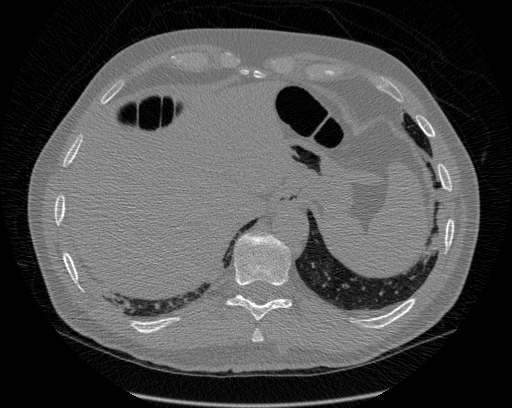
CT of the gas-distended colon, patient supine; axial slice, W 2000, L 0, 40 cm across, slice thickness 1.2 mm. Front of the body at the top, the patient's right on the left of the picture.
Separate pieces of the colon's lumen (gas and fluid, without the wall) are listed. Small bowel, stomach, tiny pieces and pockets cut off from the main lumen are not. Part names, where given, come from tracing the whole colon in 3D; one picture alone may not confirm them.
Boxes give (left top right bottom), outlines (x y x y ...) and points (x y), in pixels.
The slice lies about 22 cm above the top of the iliac crests. Colon lumen: 5 pieces.
| Part | Side | Place | Width | Content |
| --- | --- | --- | --- | --- |
| colon | on the patient's right | (121 105 135 122) | 1.1 cm | no fluid |
| colon | on the patient's right | (139 97 160 129) | 1.7 cm | no fluid |
| colon | on the patient's right | (162 98 172 125) | 0.9 cm | no fluid |
| colon | on the patient's left | (276 87 326 136) | 2.9 cm | no fluid |
| colon | on the patient's left | outline (330 118 339 126 342 132 340 141 331 147 326 146 315 139 315 135) | 1.7 cm | no fluid |